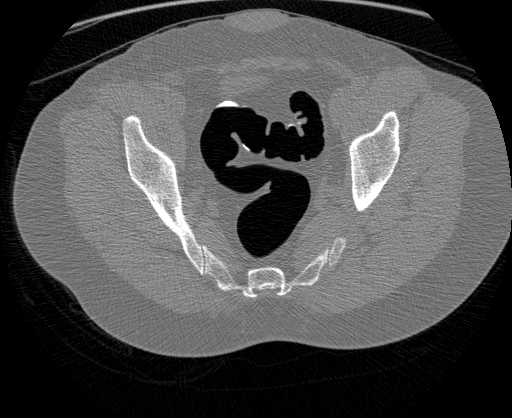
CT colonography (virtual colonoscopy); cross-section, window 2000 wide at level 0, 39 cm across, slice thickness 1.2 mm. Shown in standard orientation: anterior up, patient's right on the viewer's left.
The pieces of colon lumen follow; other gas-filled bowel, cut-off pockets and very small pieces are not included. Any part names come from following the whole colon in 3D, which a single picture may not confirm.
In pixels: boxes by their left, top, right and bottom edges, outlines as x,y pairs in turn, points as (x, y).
Patient prone (face down): fluid settles along the front wall.
Height: about 10 cm below the iliac crests. Colon lumen: one piece.
1. Loop of colon, across the midline: outline (301,91,317,104,322,123,323,145,316,156,267,157,264,147,254,152,237,132,229,134,237,152,226,167,262,165,297,173,310,192,288,236,258,256,244,247,237,223,244,208,271,192,272,181,248,192,221,183,203,157,202,133,216,106,232,101,266,120,266,136,279,122,302,137,308,118,290,106); 3.8 cm wide; under 5% fluid, tagged bright, near 1090 HU, up to 6 mm deep, fluid at (l=216, t=101, r=242, b=108).
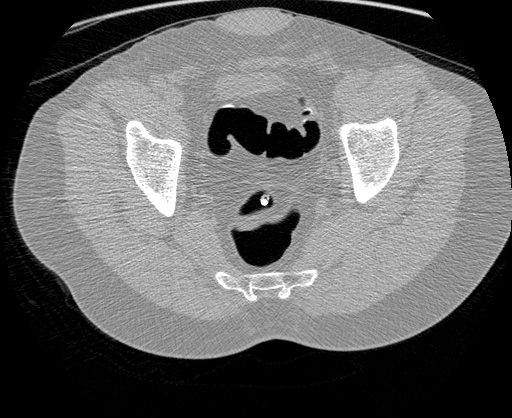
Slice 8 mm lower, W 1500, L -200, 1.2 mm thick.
Colon lumen: 3 pieces.
1. Loop of colon, across the midline: outline (225,104,242,106,265,118,267,135,271,133,274,123,281,123,287,131,295,129,303,138,307,136,304,125,313,121,319,133,317,142,294,158,281,155,271,157,267,156,265,149,259,154,251,152,228,133,225,138,230,146,227,152,217,154,209,145,209,131,215,115); 2.4 cm wide; under 5% fluid, contrast-tagged, about 380 HU, up to 4 mm deep, fluid at (l=226, t=104, r=238, b=108).
2. Rectum, near the midline: outline (293,213,297,213,298,219,293,229,290,230,289,243,279,258,258,265,251,264,242,257,237,248,234,231,254,231,265,225,281,224); 2.7 cm wide; no fluid.
3. Rectum, near the midline: (l=241, t=194, r=263, b=213); 0.8 cm wide; gas only.
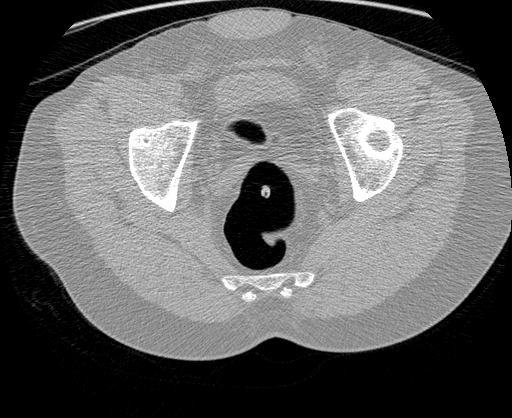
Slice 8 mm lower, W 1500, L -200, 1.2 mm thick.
2 separate pieces of colon lumen.
1. Rectum, near the midline: outline (260,162,273,164,286,176,292,189,293,216,284,227,260,232,270,247,280,240,285,248,278,262,256,269,244,265,235,256,224,226,240,196,244,179); 4.1 cm wide; no fluid.
2. Loop of colon, near the midline: outline (237,122,248,122,253,124,254,126,255,125,256,127,259,127,260,128,258,130,263,133,264,139,256,141,250,140,246,136,241,136,239,133,236,132,236,127,234,126); 1.1 cm wide; gas only.